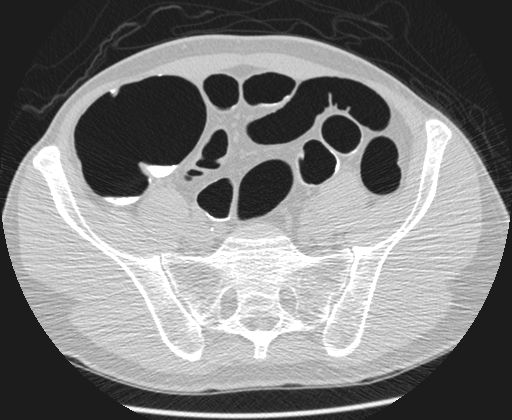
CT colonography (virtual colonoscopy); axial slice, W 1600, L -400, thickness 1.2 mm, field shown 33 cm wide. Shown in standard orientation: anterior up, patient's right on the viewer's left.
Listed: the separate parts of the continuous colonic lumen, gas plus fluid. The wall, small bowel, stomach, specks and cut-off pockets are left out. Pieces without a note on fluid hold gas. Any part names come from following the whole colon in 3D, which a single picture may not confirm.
Positions are pixels; a box gives two corners and an outline is an SVG path.
The fluid lies against the posterior wall of the bowel, so the patient is supine (face up).
Level: about 7 cm below the iliac crests. 3 separate pieces of colon lumen.
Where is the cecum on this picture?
On the patient's right, x1=75 y1=76 x2=205 y2=204, 5.6 cm wide, fluid fills about 5%, tagged (1710 HU), up to 8 mm deep, fluid at x1=148 y1=164 x2=176 y2=176 and x1=104 y1=195 x2=138 y2=204.
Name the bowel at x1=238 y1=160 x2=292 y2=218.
Sigmoid colon, 2.8 cm wide.
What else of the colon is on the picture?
Sigmoid colon near the descending colon, on the patient's left, x1=361 y1=137 x2=400 y2=193, 2.4 cm wide.
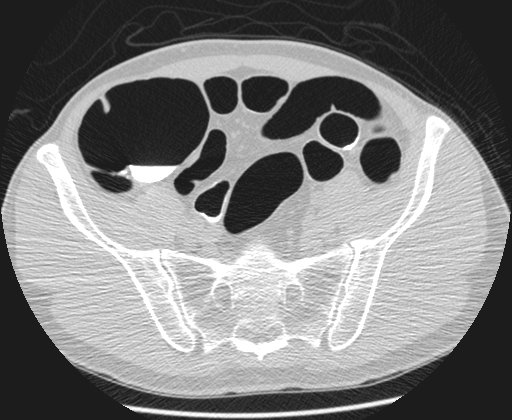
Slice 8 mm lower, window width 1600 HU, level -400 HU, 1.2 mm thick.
The open lumen of the colon shows in 4 places.
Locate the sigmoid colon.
Near the midline, outline M279 153L293 154L298 160L302 171L299 186L260 222L238 232L229 231L224 219L237 181L257 161Z, 3.0 cm wide; sigmoid colon near the descending colon, on the patient's left, x1=360 y1=138 x2=400 y2=181, 2.4 cm wide.
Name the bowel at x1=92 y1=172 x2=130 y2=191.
Cecum near the ascending colon, 1.0 cm wide.
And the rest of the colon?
Cecum, on the patient's right, x1=79 y1=78 x2=208 y2=182, 5.9 cm wide, 5% of it is fluid, tagged bright, near 2450 HU, up to 12 mm deep, fluid at x1=130 y1=164 x2=175 y2=182.
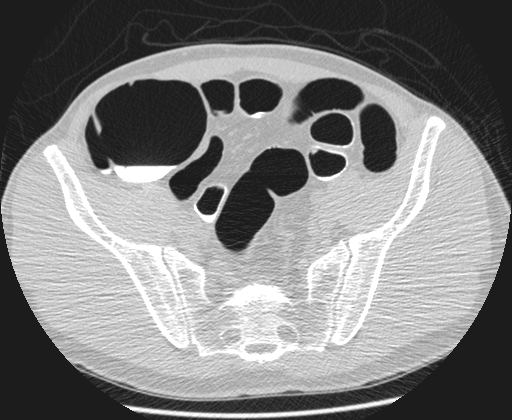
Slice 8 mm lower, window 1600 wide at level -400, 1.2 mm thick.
3 separate pieces of colon lumen.
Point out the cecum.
On the patient's right, x1=86 y1=80 x2=206 y2=182, 5.9 cm wide, about 10% fluid, tagged (2230 HU), up to 13 mm deep, fluid at x1=113 y1=163 x2=173 y2=182.
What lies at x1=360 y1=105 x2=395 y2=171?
Sigmoid colon, 2.2 cm wide.
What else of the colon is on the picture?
Sigmoid colon, near the midline, outline M272 148L300 153L307 171L306 180L298 189L284 195L267 187L273 201L268 217L243 248H228L232 245L219 239L216 223L233 187L250 171L254 160Z, 2.9 cm wide, gas-filled; some tagged residue lies along the wall.